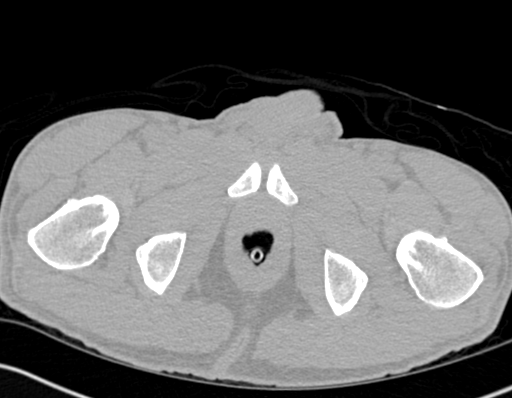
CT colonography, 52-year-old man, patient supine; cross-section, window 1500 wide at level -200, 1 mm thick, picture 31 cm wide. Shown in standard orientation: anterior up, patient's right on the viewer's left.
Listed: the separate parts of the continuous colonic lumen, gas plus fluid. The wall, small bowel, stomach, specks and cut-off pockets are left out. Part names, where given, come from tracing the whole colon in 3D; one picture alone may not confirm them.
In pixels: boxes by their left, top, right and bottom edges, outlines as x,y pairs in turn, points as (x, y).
Height: about 18 cm below the top of the iliac crests. The open lumen of the colon shows in one place.
| Part | Side | Place | Width | Content |
| --- | --- | --- | --- | --- |
| rectum | near the midline | (l=243, t=232, r=272, b=254) | 0.8 cm | filled with gas |